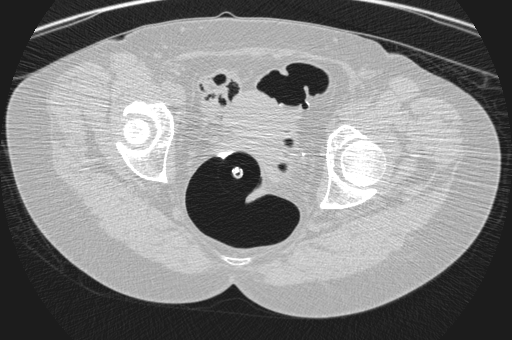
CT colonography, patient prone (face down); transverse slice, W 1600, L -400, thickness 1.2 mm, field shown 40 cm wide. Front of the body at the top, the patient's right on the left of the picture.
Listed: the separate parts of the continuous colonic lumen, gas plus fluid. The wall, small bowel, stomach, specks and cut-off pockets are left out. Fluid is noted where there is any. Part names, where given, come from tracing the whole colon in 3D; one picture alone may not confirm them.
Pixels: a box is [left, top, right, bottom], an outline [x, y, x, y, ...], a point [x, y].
The slice lies about 13 cm below the iliac crests. The open lumen of the colon shows in 2 places.
Rectum near the sigmoid colon, across the midline, at [186, 152, 298, 247]: 4.7 cm wide, under 5% fluid, tagged (780 HU), up to 6 mm deep, fluid at [216, 152, 231, 159]. Sigmoid colon, on the patient's left, at outline [297, 63, 320, 69, 327, 78, 327, 84, 321, 92, 311, 94, 309, 87, 306, 84, 303, 85, 305, 108, 301, 102, 295, 105, 279, 102, 274, 96, 270, 96, 257, 87, 261, 80, 272, 71, 288, 76, 287, 66]: 2.1 cm wide.
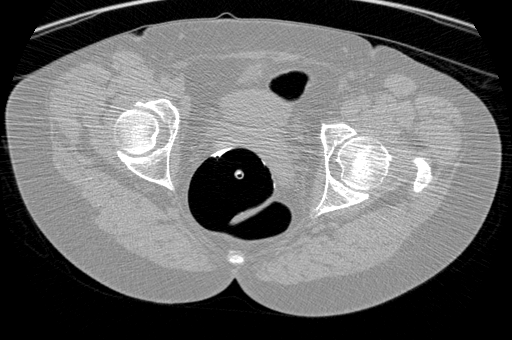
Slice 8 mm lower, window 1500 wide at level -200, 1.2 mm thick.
2 separate pieces of colon lumen.
Rectum near the sigmoid colon, across the midline, at [188, 148, 290, 239]: 5.0 cm wide, under 5% fluid, tagged (1390 HU), fluid at [211, 148, 229, 158]. Sigmoid colon, on the patient's left, at [271, 72, 306, 99]: 1.9 cm wide.
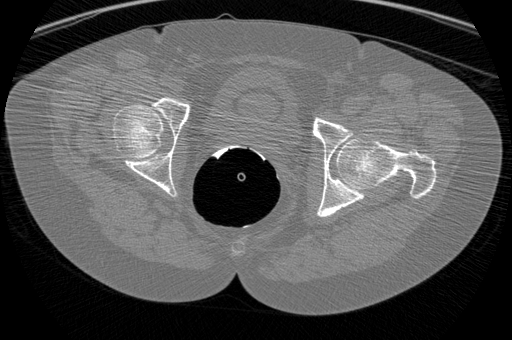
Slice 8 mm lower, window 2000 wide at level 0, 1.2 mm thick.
One piece of colon lumen.
Rectum, across the midline, at [193, 145, 279, 226]: 5.9 cm wide, a little fluid, tagged bright, near 1140 HU, fluid at [212, 145, 239, 159].